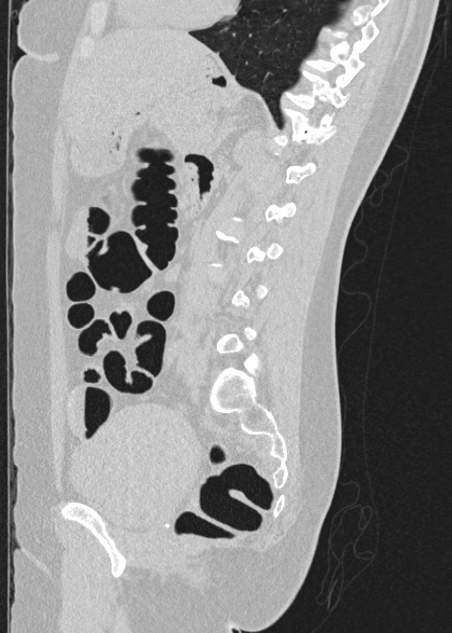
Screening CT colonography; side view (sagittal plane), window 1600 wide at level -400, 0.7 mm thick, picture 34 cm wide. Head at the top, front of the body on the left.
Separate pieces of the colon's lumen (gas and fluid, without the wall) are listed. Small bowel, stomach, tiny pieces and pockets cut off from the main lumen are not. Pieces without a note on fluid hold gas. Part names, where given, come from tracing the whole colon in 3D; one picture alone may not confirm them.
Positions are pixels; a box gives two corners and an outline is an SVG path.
Position: prone (face down), as the fluid layers on the anterior side.
The plane lies 3 cm left of the midline. 7 separate pieces of colon lumen.
1. Sigmoid colon: x1=65 y1=387 x2=109 y2=437; 3.0 cm wide; about 45% fluid, untagged (60 HU), up to 17 mm deep, fluid at x1=65 y1=388 x2=87 y2=435.
2. Transverse colon: x1=74 y1=208 x2=108 y2=243; 1.8 cm wide; about 45% fluid, untagged (20 HU), up to 12 mm deep, fluid at x1=74 y1=210 x2=89 y2=243.
3. Transverse colon: x1=88 y1=232 x2=150 y2=291; 3.1 cm wide.
4. Transverse colon: x1=133 y1=149 x2=177 y2=269; 2.2 cm wide.
5. Rectum: outline M185 512L193 513L196 517L223 529L225 532L231 534L232 536L212 537L192 532L178 533L175 527L176 522Z; 1.4 cm wide.
6. Rectum near the sigmoid colon: x1=200 y1=465 x2=272 y2=530; 2.2 cm wide.
7. Sigmoid colon: x1=210 y1=448 x2=223 y2=462; 0.9 cm wide.